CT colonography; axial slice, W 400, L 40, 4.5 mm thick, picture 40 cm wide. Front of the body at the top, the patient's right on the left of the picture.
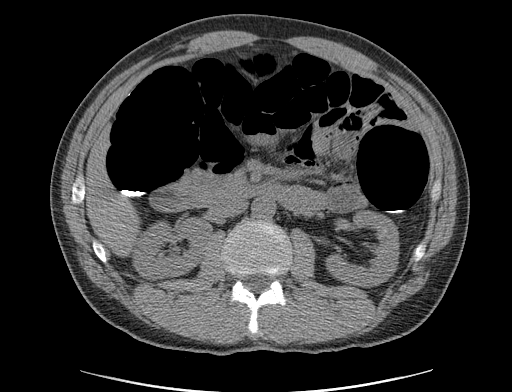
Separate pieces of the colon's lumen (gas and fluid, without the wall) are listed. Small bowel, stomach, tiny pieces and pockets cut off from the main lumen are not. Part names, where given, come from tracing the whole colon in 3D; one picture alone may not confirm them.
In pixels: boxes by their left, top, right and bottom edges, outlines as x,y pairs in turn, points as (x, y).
Patient supine (face up): fluid settles along the posterior wall.
Level: about 9 cm above the iliac crests. 2 separate pieces of colon lumen.
| Part | Side | Place | Width | Content |
| --- | --- | --- | --- | --- |
| ascending colon near the right colic (hepatic) flexure | on the patient's right | (l=108, t=67, r=202, b=195) | 5.2 cm | under 5% fluid, contrast-tagged, about 850 HU, up to 5 mm deep, fluid at (l=121, t=189, r=146, b=195) |
| descending colon | on the patient's left | (l=358, t=127, r=427, b=213) | 5.4 cm | a little fluid, tagged (220 HU), up to 4 mm deep, fluid at (l=386, t=209, r=404, b=213) |